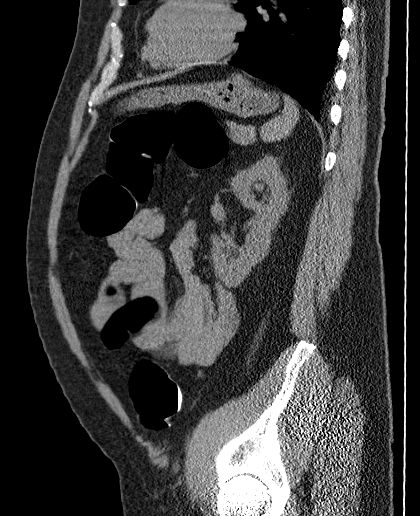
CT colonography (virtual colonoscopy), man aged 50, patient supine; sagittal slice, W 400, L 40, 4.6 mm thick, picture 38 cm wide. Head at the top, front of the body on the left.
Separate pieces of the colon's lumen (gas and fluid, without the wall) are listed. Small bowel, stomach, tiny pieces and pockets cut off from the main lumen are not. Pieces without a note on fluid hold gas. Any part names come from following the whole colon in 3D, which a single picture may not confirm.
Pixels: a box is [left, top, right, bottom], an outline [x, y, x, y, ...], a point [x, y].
The plane lies 7 cm left of the midline. Colon lumen: 6 pieces.
1. Transverse colon: [80, 176, 134, 235]; 4.5 cm wide.
2. Sigmoid colon: outline [138, 302, 148, 306, 149, 311, 145, 318, 134, 328, 124, 326, 123, 329, 125, 334, 120, 340, 114, 343, 107, 340, 105, 335, 106, 330, 115, 315, 121, 313, 127, 306, 131, 306]; 2.0 cm wide.
3. Transverse colon: outline [163, 112, 173, 117, 171, 138, 164, 157, 158, 161, 146, 151, 135, 154, 150, 162, 150, 182, 145, 195, 139, 199, 131, 188, 121, 183, 109, 170, 111, 144, 123, 147, 112, 138, 112, 132, 127, 120, 144, 115, 150, 133, 159, 142, 160, 134, 152, 114]; 2.9 cm wide.
4. Sigmoid colon: [130, 364, 181, 415]; 3.6 cm wide; 5% of it is fluid, tagged (730 HU), up to 5 mm deep, fluid at [177, 392, 181, 408].
5. Sigmoid colon: [144, 419, 166, 428]; 0.8 cm wide.
6. Transverse colon near the splenic flexure: [175, 103, 227, 167]; 4.4 cm wide.